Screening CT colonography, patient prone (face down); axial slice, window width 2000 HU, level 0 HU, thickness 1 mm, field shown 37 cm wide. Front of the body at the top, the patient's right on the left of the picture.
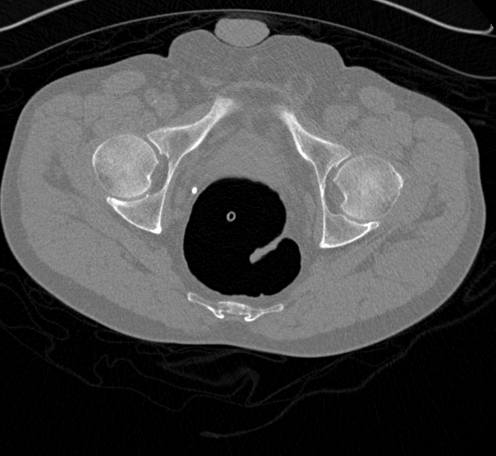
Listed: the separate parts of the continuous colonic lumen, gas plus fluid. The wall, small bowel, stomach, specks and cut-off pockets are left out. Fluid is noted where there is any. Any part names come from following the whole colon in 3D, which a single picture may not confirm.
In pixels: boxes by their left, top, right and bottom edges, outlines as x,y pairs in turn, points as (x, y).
The slice lies about 14 cm below the top of the iliac crests. One piece of colon lumen.
Rectum, across the midline, at (l=184, t=179, r=300, b=296): 5.8 cm wide.